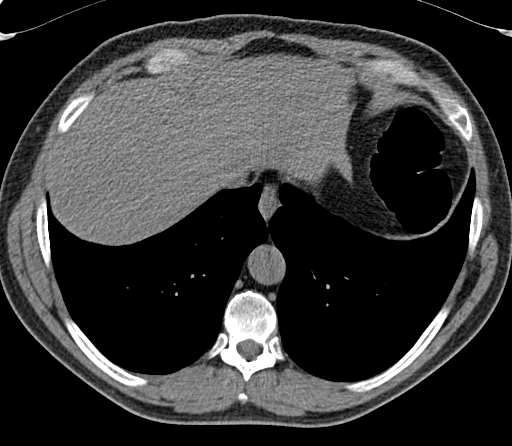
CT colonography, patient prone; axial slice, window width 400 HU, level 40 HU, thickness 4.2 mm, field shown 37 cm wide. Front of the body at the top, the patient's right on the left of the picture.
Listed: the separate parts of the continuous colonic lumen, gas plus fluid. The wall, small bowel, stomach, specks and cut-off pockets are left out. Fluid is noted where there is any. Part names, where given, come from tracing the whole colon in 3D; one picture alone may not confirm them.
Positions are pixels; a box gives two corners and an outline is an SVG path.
Height: about 21 cm above the iliac crests. Colon lumen: one piece.
1. Descending colon running into the left colic (splenic) flexure, on the patient's left: x1=372 y1=112 x2=450 y2=232; 3.5 cm wide.